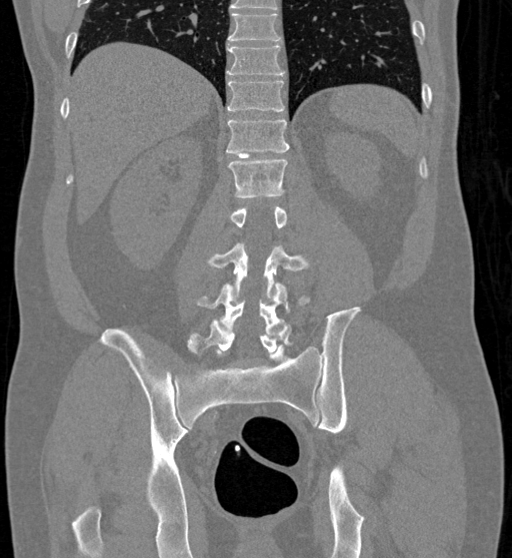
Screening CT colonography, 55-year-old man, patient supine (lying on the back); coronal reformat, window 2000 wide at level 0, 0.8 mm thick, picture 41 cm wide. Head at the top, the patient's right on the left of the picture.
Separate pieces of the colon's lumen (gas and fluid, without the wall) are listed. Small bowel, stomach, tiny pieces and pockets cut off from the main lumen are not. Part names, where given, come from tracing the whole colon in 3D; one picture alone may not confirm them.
Boxes give (left top right bottom), outlines (x y x y ...) and points (x y), in pixels.
2 separate pieces of colon lumen.
| Part | Side | Place | Width | Content |
| --- | --- | --- | --- | --- |
| rectum | near the midline | outline (232 441 238 443 233 445 237 457 241 455 240 445 255 461 287 475 296 488 294 501 274 513 260 516 238 515 226 510 218 499 215 477 222 453) | 4.5 cm | gas-filled, no fluid |
| colonic loop | near the midline | (242 417 298 465) | 3.1 cm | filled with gas |